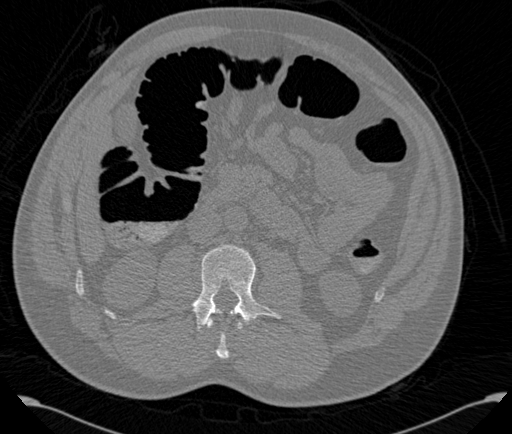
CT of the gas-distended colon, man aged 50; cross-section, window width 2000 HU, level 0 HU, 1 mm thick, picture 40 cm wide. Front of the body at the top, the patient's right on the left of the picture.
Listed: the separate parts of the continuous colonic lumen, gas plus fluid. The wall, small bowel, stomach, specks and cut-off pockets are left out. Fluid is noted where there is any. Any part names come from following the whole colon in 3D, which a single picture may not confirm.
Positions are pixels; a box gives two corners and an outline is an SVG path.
Patient supine (lying on the back): fluid settles along the back wall.
Level: about 7 cm above the iliac crests. 6 separate pieces of colon lumen.
1. Ascending colon near the cecum, on the patient's right: outline M118 147H124L127 151L131 152L125 160L127 162H134L137 166L136 170L101 192L99 190L100 177L109 167L102 166V161L109 151Z; 1.6 cm wide.
2. Right colic (hepatic) flexure running into the ascending colon, on the patient's right: x1=100 y1=176 x2=199 y2=247; 4.2 cm wide; 35% of it is fluid, about 120 HU, up to 23 mm deep, fluid at x1=101 y1=219 x2=180 y2=247.
3. Transverse colon near the right colic (hepatic) flexure, on the patient's right: outline M190 48L215 49L235 63L237 59L264 64L275 58L280 65L270 82L258 73L254 85L242 89L231 82V69L218 63L223 78L221 91L211 96L203 81L200 86L205 98L194 103L196 109L207 113L199 122L206 130L205 149L198 155L203 163L179 172L152 161L150 144L143 138L149 125L142 123L136 99L143 95L139 92L142 82L151 81L146 72L157 60L174 53L180 56Z; 4.3 cm wide.
4. Transverse colon, on the patient's left: x1=279 y1=56 x2=358 y2=117; 3.9 cm wide.
5. Descending colon, on the patient's left: outline M364 240H368L369 244L377 251L376 254L369 256L371 257V259L368 261L359 260L358 256L353 253L355 250L361 248L366 244Z; 1.2 cm wide; fluid fills about 20%, up to 5 mm deep, fluid at x1=358 y1=256 x2=371 y2=261.
6. Transverse colon, on the patient's left: x1=356 y1=119 x2=405 y2=161; 2.9 cm wide.